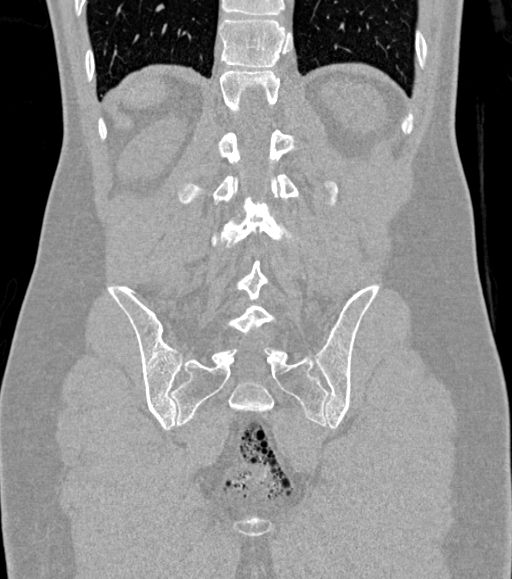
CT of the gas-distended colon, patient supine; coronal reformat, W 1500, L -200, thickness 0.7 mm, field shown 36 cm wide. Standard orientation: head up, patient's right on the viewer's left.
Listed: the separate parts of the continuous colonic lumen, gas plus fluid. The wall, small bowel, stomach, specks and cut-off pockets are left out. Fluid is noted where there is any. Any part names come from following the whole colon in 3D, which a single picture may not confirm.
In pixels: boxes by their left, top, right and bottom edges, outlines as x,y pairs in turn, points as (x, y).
One piece of colon lumen.
| Part | Side | Place | Width | Content |
| --- | --- | --- | --- | --- |
| rectum | near the midline | (l=230, t=472, r=287, b=510) | 2.8 cm | part gas, part fluid |